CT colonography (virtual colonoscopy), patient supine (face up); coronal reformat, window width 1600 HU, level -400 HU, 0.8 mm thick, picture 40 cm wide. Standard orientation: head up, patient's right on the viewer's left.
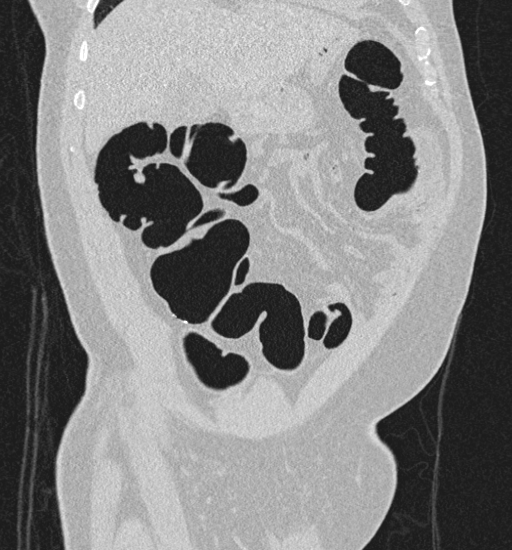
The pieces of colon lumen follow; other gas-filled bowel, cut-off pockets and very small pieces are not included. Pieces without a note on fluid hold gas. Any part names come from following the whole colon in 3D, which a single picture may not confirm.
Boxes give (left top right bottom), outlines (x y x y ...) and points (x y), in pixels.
The open lumen of the colon shows in 8 places.
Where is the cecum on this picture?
On the patient's right, outline (229 219 246 228 248 244 232 268 226 293 204 321 191 323 178 318 154 287 154 262 159 256 203 239 215 224), 5.1 cm wide; on the patient's right, (194 211 221 225), 0.7 cm wide.
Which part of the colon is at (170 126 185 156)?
Transverse colon running into the hepatic flexure, 1.1 cm wide.
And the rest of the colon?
Stretch from the hepatic flexure to the upper cecum or lowest ascending colon, on the patient's right, outline (138 123 145 123 152 130 154 124 162 126 166 141 161 152 140 158 128 155 131 164 127 169 136 170 133 180 143 184 143 169 150 164 155 164 156 169 160 164 175 166 194 186 202 204 183 233 166 246 154 248 143 241 144 229 154 223 151 219 147 221 146 216 139 218 140 225 135 229 124 224 125 213 120 213 118 220 113 219 101 202 99 183 95 180 103 147 113 136), 4.2 cm wide.
Sigmoid colon, on the patient's right, outline (192 333 212 343 220 350 222 357 229 353 243 357 247 363 244 376 237 382 218 388 201 380 196 368 189 360 184 344 185 338), 2.5 cm wide.
Transverse colon, near the midline, (186 123 245 186), 3.6 cm wide.
Sigmoid colon, near the midline, outline (255 283 280 285 298 301 303 354 293 368 275 366 263 352 260 326 267 317 265 309 252 327 238 337 224 336 212 325 233 294), 3.3 cm wide.
Transverse colon near the left colic (splenic) flexure, on the patient's left, outline (363 41 383 45 399 61 402 76 396 87 365 83 370 92 387 92 384 98 392 98 392 106 397 108 392 120 401 119 405 126 401 136 412 142 411 158 416 170 405 190 391 194 373 210 357 204 355 188 365 173 374 173 365 167 366 159 376 156 365 145 374 133 362 129 360 124 366 118 353 117 339 91 343 76 365 81 345 67 349 51), 3.2 cm wide.